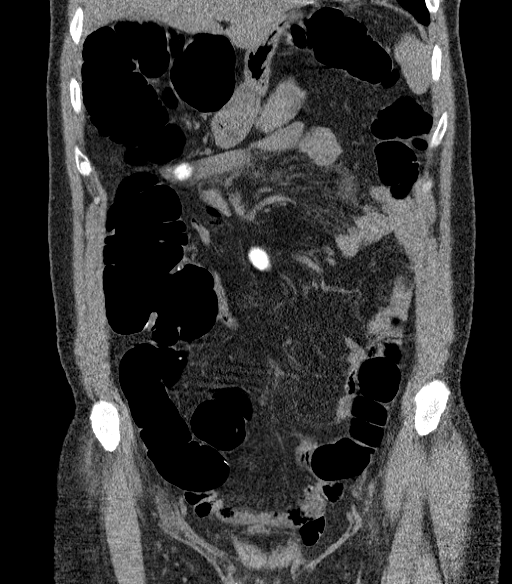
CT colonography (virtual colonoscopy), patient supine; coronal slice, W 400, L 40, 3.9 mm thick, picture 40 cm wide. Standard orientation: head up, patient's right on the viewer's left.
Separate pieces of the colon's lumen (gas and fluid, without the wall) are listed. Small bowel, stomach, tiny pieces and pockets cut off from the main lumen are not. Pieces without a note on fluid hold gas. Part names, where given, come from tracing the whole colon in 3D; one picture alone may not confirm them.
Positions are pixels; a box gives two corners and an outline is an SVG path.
Colon lumen: 16 pieces.
1. Loop of colon, on the patient's right: x1=83 y1=26 x2=182 y2=159; 4.6 cm wide.
2. Loop of colon, on the patient's right: outline M138 174L150 175L153 181L131 193V197L164 186L178 201V216L156 223L181 222L183 230L171 233L183 235V243L171 237L152 239L157 244L181 248V257L166 274L172 277L189 265L202 268L212 280L214 319L200 334L182 335L178 324L174 340L158 341L153 333L158 329L160 315L154 308L140 329L127 333L115 330L108 317L105 270L117 265L105 259L106 247L111 245L107 240L117 233L115 226L109 227L110 215L123 182Z; 4.5 cm wide.
3. Loop of colon, on the patient's right: outline M147 345L176 354L179 365L174 379L166 383L161 373L157 382L186 427V444L212 450L225 464V475L214 486L188 489L177 485L159 471L148 453L151 448L141 433L144 426L135 421L120 380V366L126 354Z; 3.4 cm wide.
4. Loop of colon, on the patient's right: x1=171 y1=43 x2=234 y2=111; 4.4 cm wide.
5. Loop of colon, on the patient's right: x1=191 y1=401 x2=243 y2=449; 3.1 cm wide.
6. Loop of colon, near the midline: x1=230 y1=395 x2=248 y2=414; 0.7 cm wide.
7. Loop of colon, near the midline: x1=249 y1=248 x2=268 y2=268; 1.3 cm wide; fluid-filled, almost no gas, contrast-tagged, about 670 HU.
8. Loop of colon, on the patient's left: x1=293 y1=28 x2=304 y2=44; 0.8 cm wide.
9. Loop of colon, on the patient's left: outline M329 9L341 13L334 24L336 28L346 19L353 20L365 30L364 35L388 56L389 70L378 81L361 78L347 68L326 64L318 58L315 49L319 41L316 39L312 45L308 42L307 23L318 11Z; 3.3 cm wide.
10. Loop of colon, on the patient's left: x1=312 y1=441 x2=368 y2=478; 2.6 cm wide.
11. Loop of colon, on the patient's left: outline M356 420L366 424L369 427L371 426L372 429H379L380 434L376 443L372 444L370 442L362 440L358 435L354 434L352 428L355 423L354 421Z; 1.1 cm wide.
12. Loop of colon, on the patient's left: x1=354 y1=399 x2=384 y2=423; 1.4 cm wide.
13. Loop of colon, on the patient's left: x1=359 y1=359 x2=398 y2=400; 2.8 cm wide.
14. Loop of colon, on the patient's left: x1=373 y1=123 x2=393 y2=137; 0.7 cm wide.
15. Loop of colon, on the patient's left: x1=376 y1=144 x2=417 y2=183; 2.4 cm wide.
16. Loop of colon, on the patient's left: outline M405 98L410 99L425 116L430 117L429 127L425 131L415 128L407 136H404L388 127L380 119L379 113L393 107L399 100Z; 2.4 cm wide.